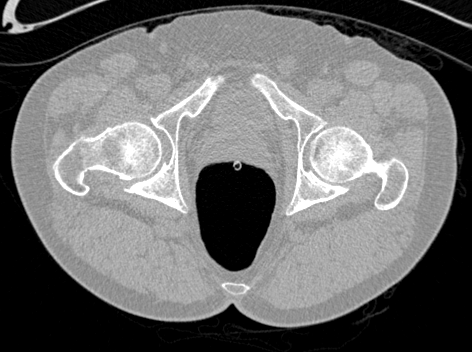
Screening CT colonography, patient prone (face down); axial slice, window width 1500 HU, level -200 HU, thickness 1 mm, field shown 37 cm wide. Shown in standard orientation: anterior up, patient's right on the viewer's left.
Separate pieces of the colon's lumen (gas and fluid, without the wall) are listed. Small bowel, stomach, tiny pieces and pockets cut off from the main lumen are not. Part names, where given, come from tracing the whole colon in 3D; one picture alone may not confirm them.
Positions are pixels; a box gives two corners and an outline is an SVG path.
Height: about 15 cm below the top of the iliac crests. One piece of colon lumen.
1. Colonic loop, near the midline: x1=196 y1=163 x2=274 y2=270; 5.7 cm wide; filled with gas.